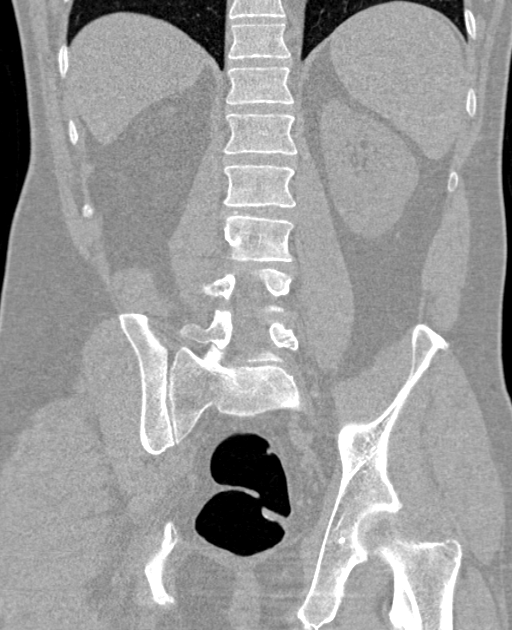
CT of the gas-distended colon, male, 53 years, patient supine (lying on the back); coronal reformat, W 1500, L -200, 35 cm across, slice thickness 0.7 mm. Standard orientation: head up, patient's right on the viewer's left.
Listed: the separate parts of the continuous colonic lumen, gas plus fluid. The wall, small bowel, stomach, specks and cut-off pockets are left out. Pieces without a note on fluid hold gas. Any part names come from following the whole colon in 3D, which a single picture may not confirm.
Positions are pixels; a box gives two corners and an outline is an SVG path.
Colon lumen: one piece.
1. Rectum near the sigmoid colon, near the midline: x1=196 y1=434 x2=289 y2=555; 3.9 cm wide.